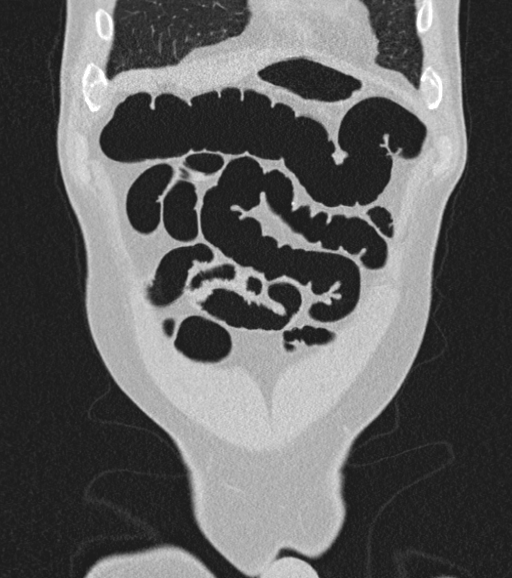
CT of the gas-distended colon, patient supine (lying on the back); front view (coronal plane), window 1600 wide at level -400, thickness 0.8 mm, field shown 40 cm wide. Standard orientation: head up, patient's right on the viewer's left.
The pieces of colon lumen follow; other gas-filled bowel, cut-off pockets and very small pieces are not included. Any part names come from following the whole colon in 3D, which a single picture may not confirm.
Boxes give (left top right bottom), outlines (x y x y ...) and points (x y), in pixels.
Colon lumen: 5 pieces.
1. Transverse colon near the hepatic flexure, across the midline: outline (227 88 238 89 241 101 245 91 253 91 266 96 272 109 282 104 295 119 320 124 337 166 349 156 338 141 342 121 362 100 389 99 415 116 425 134 417 154 407 157 401 147 390 149 384 132 378 146 386 149 391 166 381 192 365 204 333 206 315 200 282 156 204 147 122 161 101 147 103 129 128 96 147 93 153 111 162 94 191 107 193 97 214 91 220 98); 4.3 cm wide; gas only.
2. Upper cecum or lowest ascending colon, on the patient's right: (164 321 173 334); 0.6 cm wide; filled with gas.
3. Cecum, on the patient's right: (175 316 230 361); 3.1 cm wide; filled with gas.
4. Sigmoid colon, across the midline: outline (243 157 254 160 264 175 277 170 290 180 292 212 305 206 310 218 322 212 327 225 335 215 356 217 385 243 382 265 371 268 361 259 366 247 353 253 342 245 327 248 295 231 264 191 249 209 229 206 240 213 239 220 256 220 260 235 279 249 287 245 351 260 359 288 345 315 323 321 310 313 313 304 331 305 331 298 342 297 334 292 340 280 321 293 313 291 311 280 303 284 285 274 268 280 205 238 204 197 227 165); 3.3 cm wide; gas-filled, no fluid.
5. Sigmoid colon, on the patient's left: outline (305 326 309 326 314 329 325 329 329 332 331 336 326 341 312 342 309 344 302 338 299 340 297 338 294 338 292 340 286 340 284 338 284 332 290 332 292 330 295 330 296 328 301 330); 1.2 cm wide; gas only.